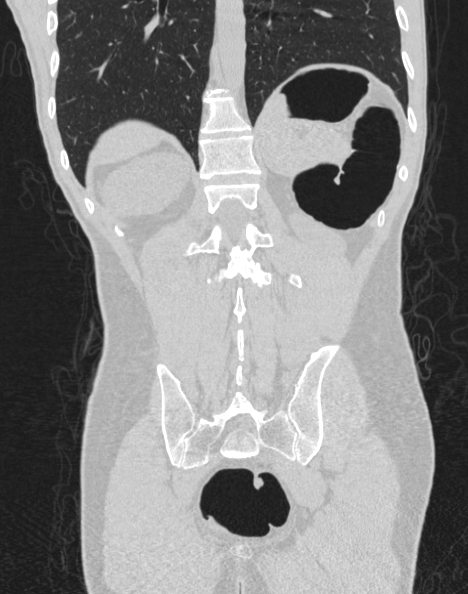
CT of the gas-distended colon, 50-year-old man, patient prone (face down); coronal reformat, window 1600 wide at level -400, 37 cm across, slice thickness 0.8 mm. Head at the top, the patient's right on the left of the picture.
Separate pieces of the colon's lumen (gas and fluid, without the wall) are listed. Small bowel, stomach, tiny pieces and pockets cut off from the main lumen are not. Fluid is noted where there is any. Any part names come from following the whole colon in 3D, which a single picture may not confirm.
In pixels: boxes by their left, top, right and bottom edges, outlines as x,y pairs in turn, points as (x, y).
Colon lumen: 2 pieces.
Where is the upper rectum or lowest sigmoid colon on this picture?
Near the midline, (l=201, t=469, r=289, b=536), 3.9 cm wide.
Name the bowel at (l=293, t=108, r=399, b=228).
Splenic flexure running into the transverse colon, 3.8 cm wide.